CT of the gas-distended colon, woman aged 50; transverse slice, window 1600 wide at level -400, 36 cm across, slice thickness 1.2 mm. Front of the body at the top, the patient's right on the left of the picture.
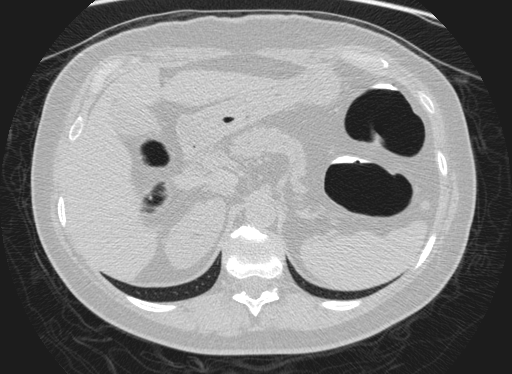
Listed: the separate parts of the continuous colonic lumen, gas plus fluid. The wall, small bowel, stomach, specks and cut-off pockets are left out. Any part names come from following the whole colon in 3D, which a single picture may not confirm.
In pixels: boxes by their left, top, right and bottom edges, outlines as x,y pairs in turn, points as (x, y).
Position: prone (face down), as the fluid layers on the front side.
Level: about 16 cm above the top of the iliac crests. The open lumen of the colon shows in 3 places.
| Part | Side | Place | Width | Content |
| --- | --- | --- | --- | --- |
| right colic (hepatic) flexure | on the patient's right | (l=143, t=141, r=167, b=165) | 1.3 cm | gas-filled, no fluid |
| descending colon near the splenic flexure | on the patient's left | (l=325, t=157, r=411, b=215) | 3.7 cm | fluid fills about 5%, tagged (860 HU), up to 6 mm deep, fluid at (l=332, t=157, r=370, b=164) |
| splenic flexure | on the patient's left | outline (379,84,392,86,420,119,424,136,417,152,403,155,388,149,384,145,385,140,372,128,369,140,353,138,346,130,345,119,350,106) | 3.2 cm | a little fluid, contrast-tagged, about 1120 HU, up to 5 mm deep, fluid at (l=373, t=84, r=395, b=90) |
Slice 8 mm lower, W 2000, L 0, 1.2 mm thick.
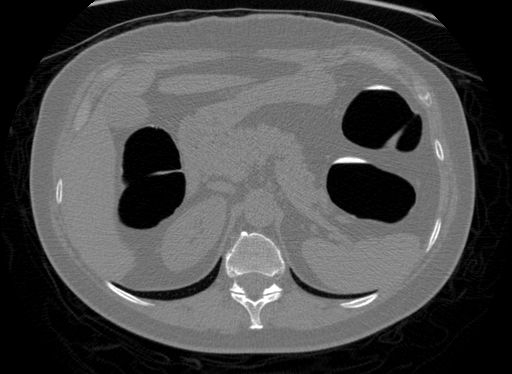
Colon lumen: 3 pieces.
| Part | Side | Place | Width | Content |
| --- | --- | --- | --- | --- |
| right colic (hepatic) flexure | on the patient's right | (l=119, t=127, r=184, b=228) | 3.4 cm | no fluid |
| descending colon near the splenic flexure | on the patient's left | (l=327, t=157, r=414, b=222) | 3.7 cm | fluid fills about 5%, tagged (980 HU), up to 6 mm deep, fluid at (l=334, t=157, r=366, b=164) |
| transverse colon near the splenic flexure | on the patient's left | (l=342, t=85, r=421, b=150) | 3.7 cm | under 5% fluid, contrast-tagged, about 780 HU, up to 4 mm deep, fluid at (l=366, t=85, r=390, b=90) |
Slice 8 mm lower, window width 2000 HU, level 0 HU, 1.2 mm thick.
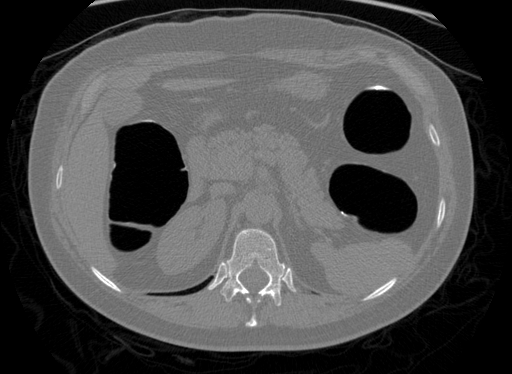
4 separate pieces of colon lumen.
| Part | Side | Place | Width | Content |
| --- | --- | --- | --- | --- |
| right colic (hepatic) flexure | on the patient's right | (l=109, t=119, r=187, b=225) | 5.1 cm | gas-filled, no fluid |
| right colic (hepatic) flexure running into the ascending colon | on the patient's right | (l=111, t=225, r=150, b=250) | 1.7 cm | no fluid |
| descending colon near the splenic flexure | on the patient's left | (l=329, t=165, r=416, b=232) | 4.0 cm | no fluid |
| transverse colon near the splenic flexure | on the patient's left | (l=344, t=85, r=410, b=152) | 4.5 cm | a little fluid, contrast-tagged, about 750 HU, up to 4 mm deep, fluid at (l=368, t=85, r=388, b=90) |